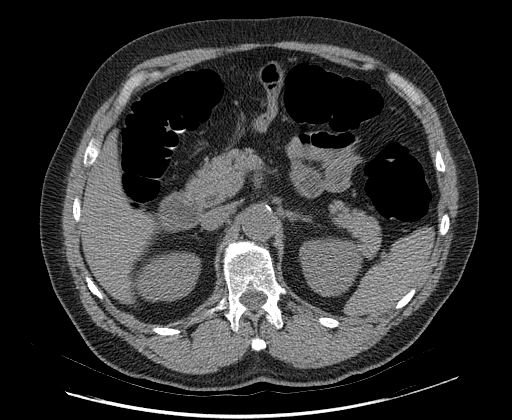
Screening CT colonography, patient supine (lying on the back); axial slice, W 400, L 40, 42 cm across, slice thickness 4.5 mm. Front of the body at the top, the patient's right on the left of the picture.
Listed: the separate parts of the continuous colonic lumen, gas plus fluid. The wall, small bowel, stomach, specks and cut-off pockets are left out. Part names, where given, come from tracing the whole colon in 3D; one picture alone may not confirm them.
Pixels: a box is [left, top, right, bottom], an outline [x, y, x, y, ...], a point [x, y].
Level: about 11 cm above the iliac crests. The open lumen of the colon shows in 6 places.
Transverse colon running into the right colic (hepatic) flexure, on the patient's right, at outline [189, 72, 195, 73, 208, 100, 207, 114, 202, 118, 196, 116, 194, 128, 188, 127, 181, 112, 178, 114, 181, 128, 174, 128, 169, 117, 165, 119, 166, 124, 161, 127, 165, 133, 173, 133, 176, 141, 173, 145, 162, 145, 170, 153, 162, 156, 165, 162, 158, 176, 124, 169, 124, 130, 129, 129, 128, 116, 137, 114, 134, 105, 174, 78, 186, 91, 182, 76]: 3.2 cm wide, no fluid. Ascending colon near the right colic (hepatic) flexure, on the patient's right, at [125, 175, 157, 201]: 1.8 cm wide, filled with gas. Transverse colon near the right colic (hepatic) flexure, on the patient's right, at outline [203, 71, 208, 71, 214, 74, 220, 83, 220, 92, 217, 99, 214, 102, 202, 77, 201, 72]: 1.1 cm wide, gas-filled, no fluid. Transverse colon near the splenic flexure, on the patient's left, at [286, 66, 381, 129]: 3.5 cm wide, gas-filled, no fluid. Descending colon near the splenic flexure, on the patient's left, at [367, 156, 428, 219]: 3.9 cm wide, gas-filled, no fluid. Descending colon near the splenic flexure, on the patient's left, at [383, 148, 405, 156]: 0.8 cm wide, filled with gas.